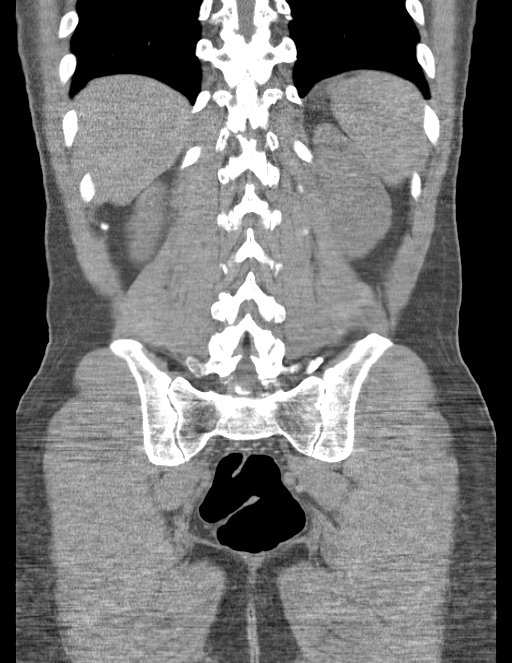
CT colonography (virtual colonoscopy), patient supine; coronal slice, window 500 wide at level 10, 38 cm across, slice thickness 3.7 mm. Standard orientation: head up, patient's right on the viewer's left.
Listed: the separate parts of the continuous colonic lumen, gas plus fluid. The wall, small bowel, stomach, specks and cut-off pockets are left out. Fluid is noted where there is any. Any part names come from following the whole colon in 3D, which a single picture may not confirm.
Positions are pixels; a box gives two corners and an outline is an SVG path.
Colon lumen: one piece.
| Part | Side | Place | Width |
| --- | --- | --- | --- |
| rectum | near the midline | outline M233 454L240 455V459L229 474L232 480L253 455L272 460L280 484L303 514L298 531L273 546L253 552L221 542L219 531L237 513L262 498L252 493L215 520L202 516L201 507L218 467Z | 3.3 cm |